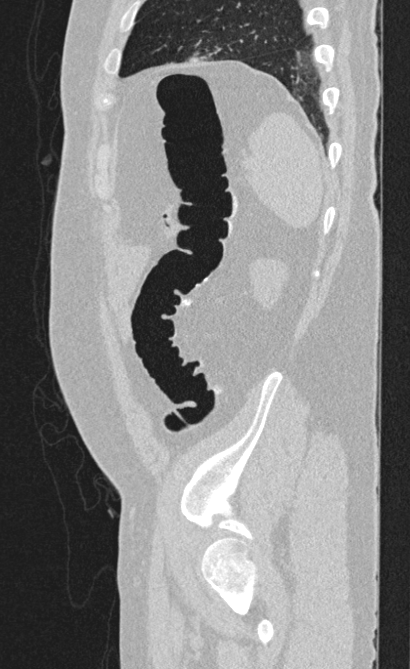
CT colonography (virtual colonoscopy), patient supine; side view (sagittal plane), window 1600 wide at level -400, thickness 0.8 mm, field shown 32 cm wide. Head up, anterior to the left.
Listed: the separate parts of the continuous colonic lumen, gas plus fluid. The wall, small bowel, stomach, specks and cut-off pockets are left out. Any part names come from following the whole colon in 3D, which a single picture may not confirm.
Boxes give (left top right bottom), outlines (x y x y ...) and points (x y), in pixels.
The plane lies 11 cm left of the midline. 2 separate pieces of colon lumen.
1. Stretch from the sigmoid-descending junction to the splenic flexure: outline (172 75 195 76 207 85 221 128 224 192 237 200 234 215 222 218 227 233 217 239 222 254 216 266 186 293 174 288 175 311 160 315 172 322 167 339 177 348 180 365 197 362 191 375 201 373 213 392 212 408 193 423 177 409 197 403 169 398 138 355 132 327 136 301 153 267 173 250 193 253 177 243 190 227 180 221 179 208 193 203 183 200 168 168 166 113 157 97 159 83); 4.4 cm wide; a little fluid, about 200 HU, up to 6 mm deep, fluid at (230 194 237 215).
2. Sigmoid-descending junction: (165 413 185 430); 1.1 cm wide; gas-filled, no fluid.